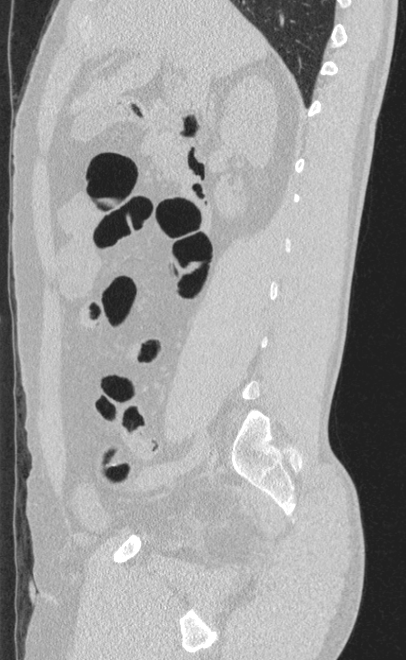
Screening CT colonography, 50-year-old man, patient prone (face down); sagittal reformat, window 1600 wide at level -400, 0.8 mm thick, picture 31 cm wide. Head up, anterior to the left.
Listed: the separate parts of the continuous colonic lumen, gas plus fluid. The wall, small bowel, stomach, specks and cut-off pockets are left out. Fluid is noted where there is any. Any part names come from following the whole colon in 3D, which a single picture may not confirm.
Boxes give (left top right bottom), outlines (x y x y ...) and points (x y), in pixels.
The plane lies 4 cm right of the midline. Colon lumen: 4 pieces.
1. Transverse colon: (87 153 136 198); 3.3 cm wide.
2. Cecum: (96 397 114 418); 1.0 cm wide.
3. Cecum: (102 376 132 400); 1.6 cm wide.
4. Sigmoid colon: (106 465 127 480); 1.0 cm wide.